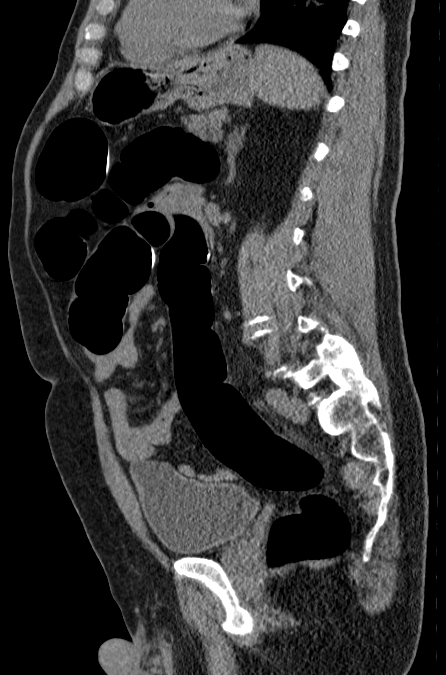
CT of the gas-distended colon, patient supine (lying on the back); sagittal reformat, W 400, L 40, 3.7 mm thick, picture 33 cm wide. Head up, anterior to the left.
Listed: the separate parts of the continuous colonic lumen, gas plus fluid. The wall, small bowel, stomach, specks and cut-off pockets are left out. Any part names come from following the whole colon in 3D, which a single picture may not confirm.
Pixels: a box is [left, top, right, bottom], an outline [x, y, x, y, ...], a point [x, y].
The plane lies 3 cm left of the midline. 9 separate pieces of colon lumen.
Sigmoid colon at [36, 229, 85, 278]: 3.0 cm wide, filled with gas. Transverse colon at [37, 119, 106, 198]: 4.7 cm wide, gas, with bright residue at its wall. Sigmoid colon at outline [121, 227, 149, 248, 149, 270, 137, 289, 124, 293, 126, 303, 118, 319, 121, 331, 117, 341, 108, 350, 97, 351, 73, 335, 70, 310, 85, 300, 77, 291, 81, 273, 106, 238]: 4.1 cm wide, gas, with bright residue at its wall. Sigmoid colon at [76, 215, 90, 226]: 0.6 cm wide, gas only. Sigmoid colon at [95, 193, 125, 219]: 1.8 cm wide, gas-filled, no fluid. Sigmoid colon at outline [164, 128, 180, 129, 184, 136, 207, 145, 215, 156, 215, 172, 207, 179, 194, 180, 175, 171, 156, 186, 146, 186, 139, 199, 125, 199, 112, 185, 113, 171, 119, 165, 130, 173, 122, 160, 124, 151, 140, 138]: 3.6 cm wide, gas-filled, no fluid. Sigmoid colon at [134, 213, 168, 243]: 1.8 cm wide, no fluid. Sigmoid colon near the rectum at outline [181, 217, 193, 222, 209, 245, 208, 260, 196, 265, 205, 268, 209, 278, 211, 319, 207, 327, 218, 342, 225, 370, 219, 382, 235, 391, 274, 437, 314, 462, 318, 476, 310, 486, 273, 487, 247, 478, 205, 444, 183, 406, 175, 370, 171, 308, 159, 283, 162, 252, 175, 236, 176, 220]: 4.2 cm wide, almost all gas. Rectum at [269, 497, 345, 562]: 3.5 cm wide, no fluid.